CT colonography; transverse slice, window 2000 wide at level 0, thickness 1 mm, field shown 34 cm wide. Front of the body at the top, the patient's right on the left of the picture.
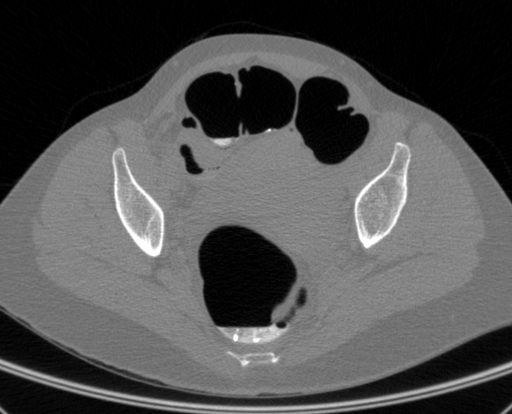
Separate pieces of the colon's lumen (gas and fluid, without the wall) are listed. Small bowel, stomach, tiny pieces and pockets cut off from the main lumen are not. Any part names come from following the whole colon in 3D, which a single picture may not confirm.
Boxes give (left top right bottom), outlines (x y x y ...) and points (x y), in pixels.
The fluid lies against the back wall of the bowel, so the patient is supine (face up).
Level: about 10 cm below the top of the iliac crests. The open lumen of the colon shows in 3 places.
1. Transverse colon, across the midline: (186 66 295 145); 3.5 cm wide; a little fluid, tagged bright, near 450 HU, up to 7 mm deep, fluid at (211 136 235 145).
2. Rectum near the sigmoid colon, near the midline: (200 227 295 343); 5.4 cm wide; 10% of it is fluid, tagged (480 HU), up to 14 mm deep, fluid at (215 323 273 343).
3. Sigmoid colon, on the patient's left: (296 78 367 162); 3.2 cm wide; gas only.